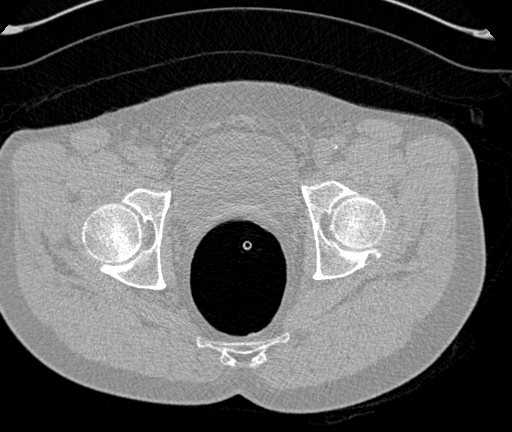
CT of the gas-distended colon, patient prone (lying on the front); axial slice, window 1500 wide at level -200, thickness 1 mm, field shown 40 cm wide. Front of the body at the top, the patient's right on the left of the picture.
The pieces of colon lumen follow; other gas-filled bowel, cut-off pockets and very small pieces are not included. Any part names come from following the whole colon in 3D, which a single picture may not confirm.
In pixels: boxes by their left, top, right and bottom edges, outlines as x,y pairs in turn, points as (x, y).
The slice lies about 15 cm below the top of the iliac crests. One piece of colon lumen.
Rectum, near the midline, at (l=191, t=221, r=285, b=335): 7.4 cm wide, filled with gas.
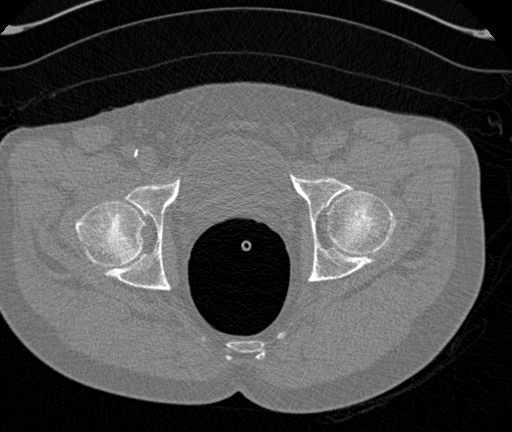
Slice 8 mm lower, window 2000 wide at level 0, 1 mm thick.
The open lumen of the colon shows in one place.
Rectum, across the midline, at (l=188, t=219, r=289, b=334): 7.8 cm wide, gas only.
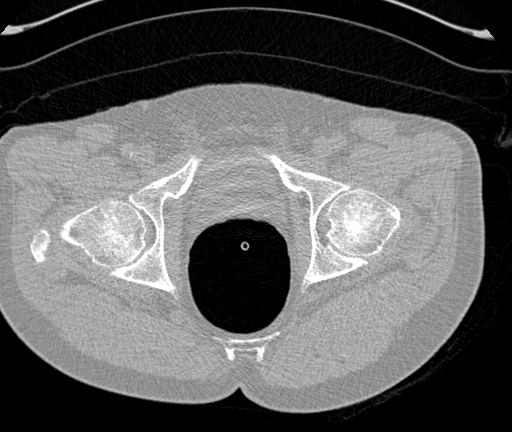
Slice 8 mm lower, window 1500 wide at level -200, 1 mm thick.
The open lumen of the colon shows in one place.
Rectum, across the midline, at (l=189, t=219, r=289, b=332): 7.8 cm wide, no fluid.